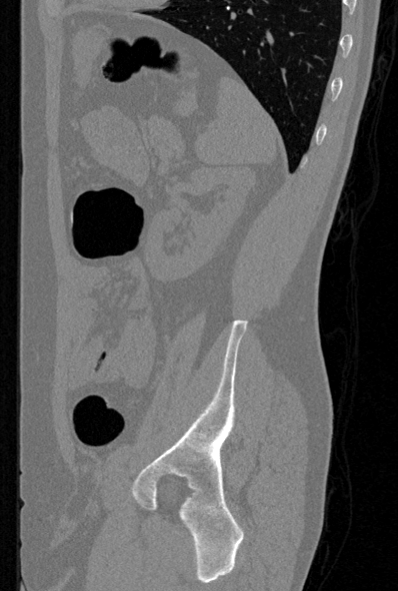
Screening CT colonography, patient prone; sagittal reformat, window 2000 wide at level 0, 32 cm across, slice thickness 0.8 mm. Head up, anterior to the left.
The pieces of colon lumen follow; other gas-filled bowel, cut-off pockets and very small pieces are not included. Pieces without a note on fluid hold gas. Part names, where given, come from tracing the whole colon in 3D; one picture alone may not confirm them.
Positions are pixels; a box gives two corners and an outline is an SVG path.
The plane lies 7 cm left of the midline. 3 separate pieces of colon lumen.
1. Transverse colon: x1=68 y1=188 x2=142 y2=258; 5.2 cm wide; a little fluid, up to 4 mm deep, fluid at x1=69 y1=216 x2=73 y2=227.
2. Sigmoid colon: x1=73 y1=395 x2=123 y2=445; 3.2 cm wide.
3. Splenic flexure: outline M143 37L157 42L160 50L158 56L161 59L166 55L174 54L176 59L173 61V66L170 68L165 66L153 67L142 64L126 79L112 81L110 79L112 73L110 72L106 76L108 73L104 69L114 55L112 46L114 42L122 41L131 47Z; 2.2 cm wide.